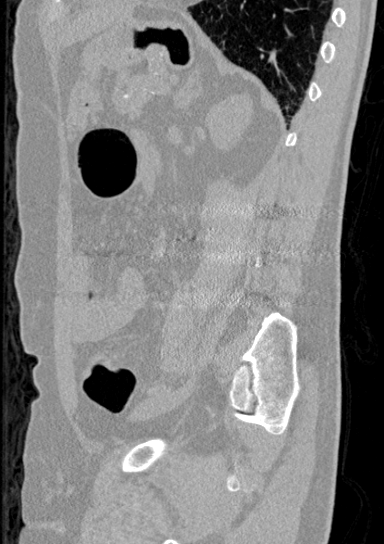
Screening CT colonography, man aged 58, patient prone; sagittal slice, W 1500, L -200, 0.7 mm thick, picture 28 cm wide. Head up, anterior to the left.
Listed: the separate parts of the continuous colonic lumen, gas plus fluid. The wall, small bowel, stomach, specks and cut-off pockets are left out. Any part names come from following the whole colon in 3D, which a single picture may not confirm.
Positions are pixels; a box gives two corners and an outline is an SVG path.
The plane lies 4 cm left of the midline. Colon lumen: 2 pieces.
1. Transverse colon: x1=79 y1=129 x2=135 y2=196; 4.1 cm wide; filled with gas.
2. Sigmoid colon near the descending colon: x1=83 y1=365 x2=134 y2=412; 2.5 cm wide; no fluid.